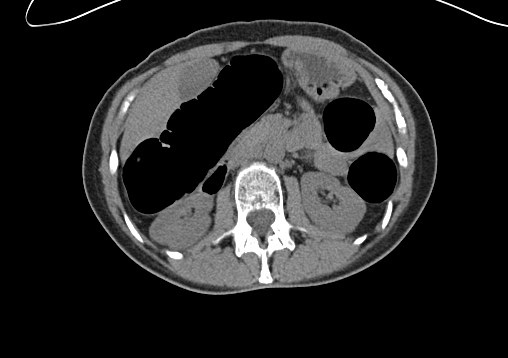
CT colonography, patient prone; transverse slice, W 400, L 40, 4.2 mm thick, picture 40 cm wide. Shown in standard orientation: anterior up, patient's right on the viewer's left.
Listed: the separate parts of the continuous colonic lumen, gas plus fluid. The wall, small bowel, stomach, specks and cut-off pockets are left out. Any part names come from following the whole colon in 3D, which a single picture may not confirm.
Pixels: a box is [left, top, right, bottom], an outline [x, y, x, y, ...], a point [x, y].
Height: about 9 cm above the top of the iliac crests. The open lumen of the colon shows in 3 places.
Stretch from the transverse colon to the ascending colon, on the patient's right, at outline [251, 56, 272, 62, 281, 77, 276, 96, 228, 141, 191, 190, 175, 191, 173, 200, 157, 210, 138, 209, 130, 198, 124, 170, 129, 159, 135, 165, 143, 160, 143, 155, 136, 152, 139, 145, 153, 139, 162, 149, 170, 149, 172, 145, 161, 136, 165, 131, 173, 132, 168, 128, 172, 116, 182, 110, 183, 104, 197, 102, 209, 88, 214, 90, 214, 83, 227, 66, 233, 66, 232, 61]: 4.5 cm wide, filled with gas. Transverse colon, on the patient's left, at [324, 99, 374, 150]: 3.5 cm wide, filled with gas. Descending colon, on the patient's left, at [349, 153, 395, 201]: 3.4 cm wide, no fluid.